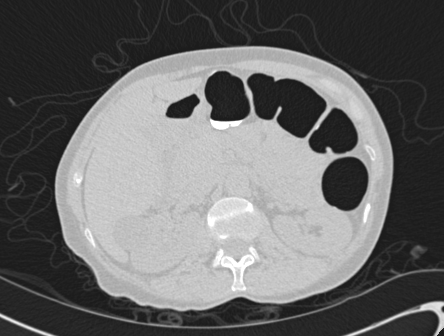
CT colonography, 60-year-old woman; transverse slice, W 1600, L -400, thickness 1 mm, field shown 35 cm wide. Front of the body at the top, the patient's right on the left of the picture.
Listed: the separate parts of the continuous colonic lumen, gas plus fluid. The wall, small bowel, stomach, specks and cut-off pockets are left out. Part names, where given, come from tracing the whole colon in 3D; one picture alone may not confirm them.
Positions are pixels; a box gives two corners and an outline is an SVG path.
Position: supine (lying on the back), as the fluid layers on the back side.
Level: about 10 cm above the top of the iliac crests. Colon lumen: 4 pieces.
Transverse colon, near the midline, at x1=205 y1=72 x2=249 y2=128: 2.8 cm wide, fluid fills about 10%, contrast-tagged, about 1210 HU, up to 9 mm deep, fluid at x1=211 y1=118 x2=241 y2=128. Transverse colon, on the patient's left, at outline M254 74L272 77L274 82L283 79L298 81L325 102L323 111L304 136L293 134L278 122L277 118L282 110L280 105L271 118L257 114L253 92L248 84V79Z: 3.1 cm wide, no fluid. Transverse colon near the splenic flexure, on the patient's left, at x1=309 y1=109 x2=356 y2=152: 2.6 cm wide, gas only. Descending colon near the splenic flexure, on the patient's left, at x1=322 y1=157 x2=367 y2=209: 3.5 cm wide, filled with gas.